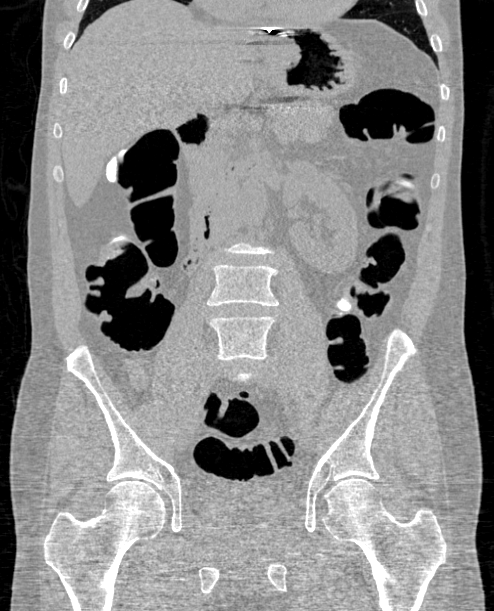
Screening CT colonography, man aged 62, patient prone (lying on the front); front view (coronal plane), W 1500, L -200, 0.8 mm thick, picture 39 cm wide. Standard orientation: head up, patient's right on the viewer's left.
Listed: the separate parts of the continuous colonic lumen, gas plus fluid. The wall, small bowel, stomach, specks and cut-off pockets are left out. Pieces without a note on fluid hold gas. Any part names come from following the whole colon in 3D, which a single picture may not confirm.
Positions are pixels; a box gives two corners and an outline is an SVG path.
The open lumen of the colon shows in 13 places.
| Part | Side | Place | Width | Content |
| --- | --- | --- | --- | --- |
| loop of colon | on the patient's right | outline M130 244L140 251L147 269L125 290L124 298H138L148 290L149 303L161 295L173 305L163 336L148 349L122 347L102 331L103 322H110L113 316L106 309L97 313L86 305L88 295L101 296L99 289L90 287L105 284L101 275L88 279V267H103L124 254Z | 3.8 cm | gas |
| loop of colon | on the patient's right | outline M121 150L124 151L116 161L115 179L109 180L105 173L106 166L109 161L113 157H115Z | 0.9 cm | filled with fluid, contrast-tagged, about 1400 HU |
| loop of colon | on the patient's right | x1=111 y1=235 x2=127 y2=242 | 0.5 cm | filled with fluid, tagged (500 HU) |
| loop of colon | on the patient's right | x1=118 y1=130 x2=178 y2=201 | 3.8 cm | gas |
| loop of colon | on the patient's right | x1=131 y1=197 x2=177 y2=266 | 2.9 cm | gas |
| loop of colon | near the midline | outline M210 437L219 440L229 450L236 448L241 452L246 449L252 451L254 447L262 445L273 471L263 475L253 473L245 480L206 471L196 462L194 450L200 441Z | 2.5 cm | gas |
| loop of colon | near the midline | outline M212 394L220 401L216 418L213 421L214 424L225 416L229 400L231 401L235 398L247 402L254 408L258 419L256 425L241 436H233L219 428L208 425L205 420L209 409L205 405Z | 2.5 cm | gas |
| loop of colon | near the midline | x1=270 y1=442 x2=291 y2=468 | 0.8 cm | gas |
| loop of colon | on the patient's left | x1=281 y1=438 x2=293 y2=454 | 0.7 cm | gas |
| loop of colon | on the patient's left | x1=326 y1=315 x2=367 y2=381 | 2.1 cm | gas |
| loop of colon | on the patient's left | x1=340 y1=89 x2=433 y2=142 | 3.1 cm | gas |
| loop of colon | on the patient's left | outline M389 234L397 237L404 254L403 260L388 280H377L375 282L376 287H373L361 279V271L363 269L367 268L370 264L376 266L378 263L372 255L368 256L367 251L380 238Z | 2.2 cm | gas |
| loop of colon | on the patient's left | x1=368 y1=197 x2=418 y2=229 | 2.1 cm | gas |